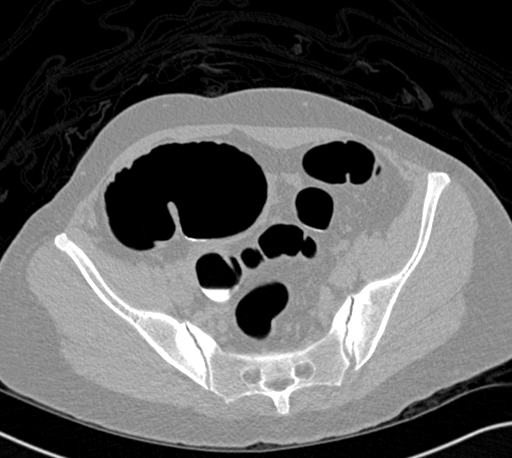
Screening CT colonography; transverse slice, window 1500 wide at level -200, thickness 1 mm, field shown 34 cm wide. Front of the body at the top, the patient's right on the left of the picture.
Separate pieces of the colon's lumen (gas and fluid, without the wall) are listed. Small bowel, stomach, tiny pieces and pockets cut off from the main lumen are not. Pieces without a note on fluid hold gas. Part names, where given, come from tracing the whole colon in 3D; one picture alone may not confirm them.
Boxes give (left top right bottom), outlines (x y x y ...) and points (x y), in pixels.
The fluid lies against the posterior wall of the bowel, so the patient is supine (face up).
Height: about 8 cm below the iliac crests. 7 separate pieces of colon lumen.
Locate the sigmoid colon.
On the patient's right, (196 254 240 300), 2.3 cm wide, about 25% fluid, tagged bright, near 890 HU, up to 11 mm deep, fluid at (200 285 231 300); sigmoid colon near the rectum, near the midline, (236 283 287 336), 2.4 cm wide; near the midline, (241 249 261 267), 1.1 cm wide; near the midline, (259 225 315 257), 1.9 cm wide; on the patient's left, (296 188 332 228), 2.3 cm wide; on the patient's left, (303 141 373 183), 2.5 cm wide.
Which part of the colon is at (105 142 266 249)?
Cecum near the ascending colon, 6.0 cm wide, gas-filled; some tagged residue lies along the wall.